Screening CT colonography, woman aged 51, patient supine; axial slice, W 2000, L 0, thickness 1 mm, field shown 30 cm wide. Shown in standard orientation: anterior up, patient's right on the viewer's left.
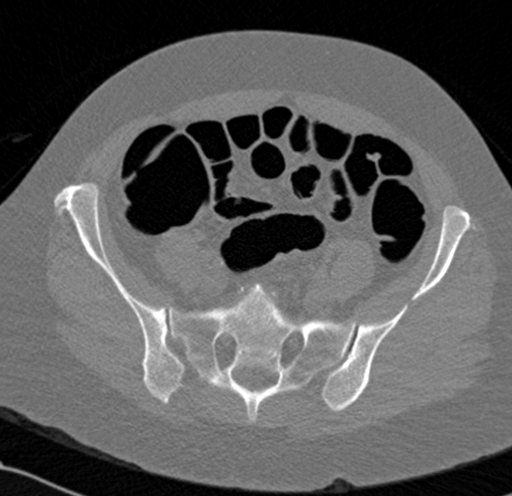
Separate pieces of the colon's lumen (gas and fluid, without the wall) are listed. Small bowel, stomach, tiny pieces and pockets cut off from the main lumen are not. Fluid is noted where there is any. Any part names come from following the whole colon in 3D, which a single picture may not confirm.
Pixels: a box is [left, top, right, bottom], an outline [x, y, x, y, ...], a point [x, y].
The slice lies about 4 cm below the iliac crests. Colon lumen: 3 pieces.
Cecum, on the patient's right, at [122, 125, 208, 233]: 3.9 cm wide. Sigmoid colon, near the midline, at outline [280, 214, 312, 216, 321, 224, 321, 241, 307, 249, 293, 247, 285, 252, 277, 251, 266, 262, 244, 270, 231, 268, 221, 248, 233, 229, 250, 220, 263, 221]: 2.6 cm wide. Sigmoid-descending junction, on the patient's left, at [372, 180, 423, 260]: 2.8 cm wide.